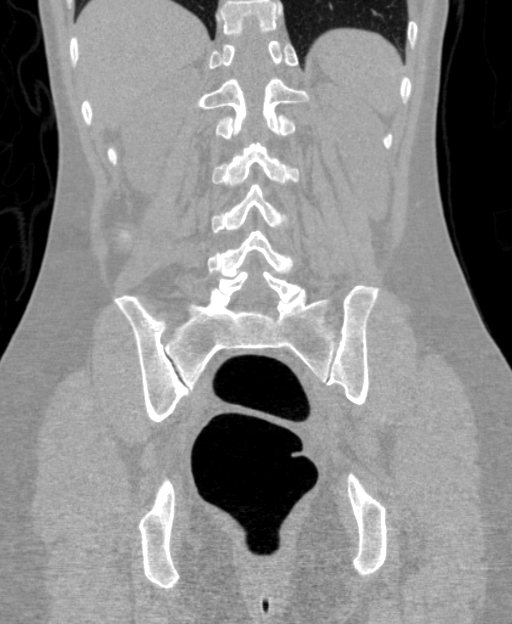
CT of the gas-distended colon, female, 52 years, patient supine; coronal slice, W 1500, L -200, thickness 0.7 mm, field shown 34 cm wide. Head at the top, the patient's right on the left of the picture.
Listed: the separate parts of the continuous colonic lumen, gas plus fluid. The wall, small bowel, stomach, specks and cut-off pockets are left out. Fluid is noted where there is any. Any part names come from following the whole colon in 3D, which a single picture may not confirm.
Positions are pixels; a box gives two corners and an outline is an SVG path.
The open lumen of the colon shows in 2 places.
Rectum, across the midline, at outline M229 414L255 417L287 429L301 444L299 450L289 455L305 457L316 470L315 482L281 519L276 528L277 545L270 552L252 550L245 527L230 512L206 500L195 482V442L214 417Z: 6.3 cm wide. Sigmoid colon near the rectum, near the midline, at x1=214 y1=355 x2=308 y2=420: 3.4 cm wide.